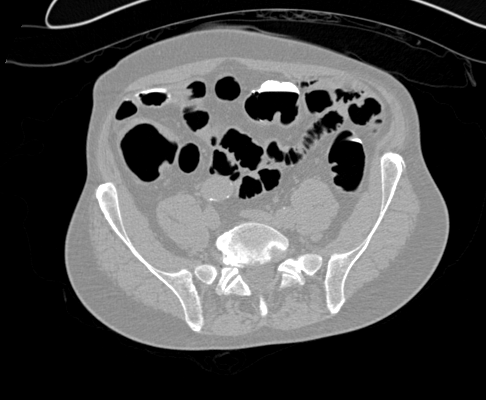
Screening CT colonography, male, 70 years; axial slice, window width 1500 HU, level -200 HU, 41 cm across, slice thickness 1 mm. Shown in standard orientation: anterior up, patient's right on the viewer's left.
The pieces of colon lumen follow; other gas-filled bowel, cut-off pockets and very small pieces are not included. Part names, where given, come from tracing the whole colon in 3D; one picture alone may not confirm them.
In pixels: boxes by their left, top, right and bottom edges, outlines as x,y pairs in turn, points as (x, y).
Position: prone (face down), as the fluid layers on the anterior side.
Height: about 4 cm below the iliac crests. Colon lumen: 3 pieces.
Cecum, on the patient's right, at outline (141,124,152,126,168,142,176,145,172,161,164,159,157,167,158,175,151,180,141,179,129,167,121,147,125,135): 3.6 cm wide, gas-filled, no fluid. Sigmoid colon, near the midline, at (l=245, t=80, r=298, b=123): 2.6 cm wide, 25% of it is fluid, tagged bright, near 1210 HU, up to 12 mm deep, fluid at (l=253, t=80, r=298, b=93). Sigmoid-descending junction, on the patient's left, at (l=329, t=131, r=364, b=190): 2.3 cm wide, gas-filled; some tagged residue lies along the wall.